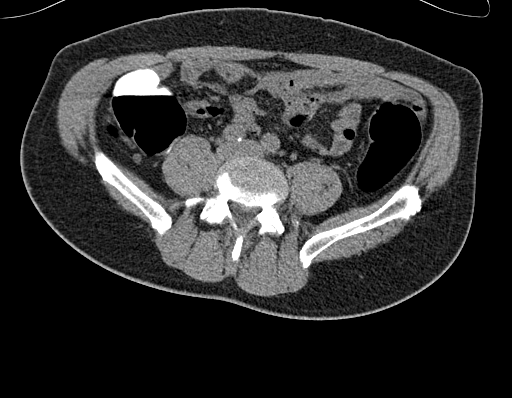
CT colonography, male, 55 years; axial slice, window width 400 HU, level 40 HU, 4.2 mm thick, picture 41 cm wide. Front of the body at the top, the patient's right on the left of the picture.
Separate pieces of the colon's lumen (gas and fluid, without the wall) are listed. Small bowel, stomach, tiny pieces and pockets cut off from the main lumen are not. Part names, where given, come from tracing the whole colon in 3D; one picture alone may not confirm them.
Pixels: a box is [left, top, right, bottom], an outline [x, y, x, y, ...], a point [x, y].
Position: prone, as the fluid layers on the front side.
Level: about 2 cm below the top of the iliac crests. The open lumen of the colon shows in 2 places.
| Part | Side | Place | Width | Content |
| --- | --- | --- | --- | --- |
| cecum near the ascending colon | on the patient's right | [114, 69, 184, 153] | 4.0 cm | fluid fills about 30%, tagged (690 HU), up to 22 mm deep, fluid at [115, 69, 170, 96] |
| sigmoid-descending junction | on the patient's left | outline [385, 107, 409, 110, 418, 123, 419, 140, 410, 155, 385, 181, 368, 186, 360, 180, 359, 173, 372, 145, 379, 142, 371, 135, 371, 124] | 3.5 cm | gas only |
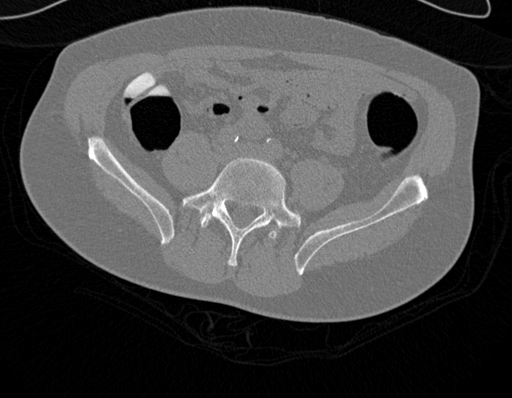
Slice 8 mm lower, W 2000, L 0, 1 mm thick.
The open lumen of the colon shows in 2 places.
| Part | Side | Place | Width | Content |
| --- | --- | --- | --- | --- |
| cecum near the ascending colon | on the patient's right | [125, 74, 179, 150] | 3.8 cm | 25% of it is fluid, contrast-tagged, about 660 HU, up to 19 mm deep, fluid at [125, 74, 168, 97] |
| sigmoid-descending junction | on the patient's left | [368, 93, 416, 153] | 3.8 cm | gas only |
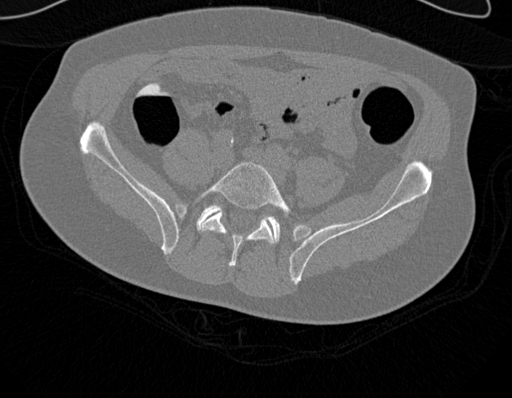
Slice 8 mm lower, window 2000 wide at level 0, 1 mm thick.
Colon lumen: 2 pieces.
| Part | Side | Place | Width | Content |
| --- | --- | --- | --- | --- |
| cecum near the ascending colon | on the patient's right | [133, 84, 178, 145] | 3.3 cm | fluid fills about 15%, contrast-tagged, about 620 HU, up to 10 mm deep, fluid at [138, 84, 166, 96] |
| sigmoid-descending junction | on the patient's left | [362, 87, 413, 143] | 3.6 cm | gas only |